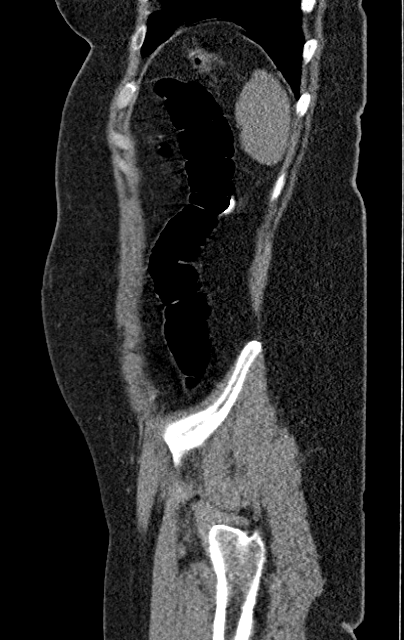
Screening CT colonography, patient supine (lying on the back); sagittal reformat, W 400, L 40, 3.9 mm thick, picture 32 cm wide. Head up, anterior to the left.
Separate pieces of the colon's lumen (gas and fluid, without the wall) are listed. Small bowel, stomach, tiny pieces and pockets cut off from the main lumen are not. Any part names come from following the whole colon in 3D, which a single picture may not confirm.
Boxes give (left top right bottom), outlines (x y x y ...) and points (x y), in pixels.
The plane lies 10 cm left of the midline. The open lumen of the colon shows in 2 places.
1. Descending colon near the sigmoid colon: outline (188 206 211 214 215 220 202 234 197 253 189 259 175 260 177 265 191 267 197 287 193 293 200 294 206 306 202 322 207 352 198 375 185 372 166 333 167 308 184 298 168 302 162 299 151 267 151 256 162 232); 3.0 cm wide; no fluid.
2. Descending colon running into the left colic (splenic) flexure: outline (167 80 207 92 219 110 219 115 208 122 222 118 228 127 232 153 222 158 232 162 232 173 229 178 218 180 230 182 232 192 222 196 232 203 222 211 213 212 190 201 191 195 201 193 192 189 189 182 186 163 190 159 185 157 180 140 186 128 177 127 168 110 166 102 173 94 166 95 163 85 160 91 157 88); 3.3 cm wide; gas-filled, no fluid.